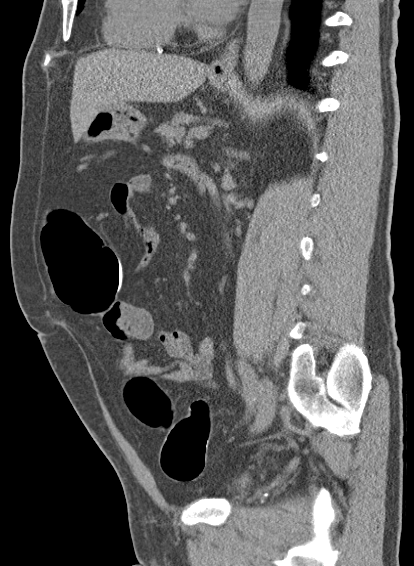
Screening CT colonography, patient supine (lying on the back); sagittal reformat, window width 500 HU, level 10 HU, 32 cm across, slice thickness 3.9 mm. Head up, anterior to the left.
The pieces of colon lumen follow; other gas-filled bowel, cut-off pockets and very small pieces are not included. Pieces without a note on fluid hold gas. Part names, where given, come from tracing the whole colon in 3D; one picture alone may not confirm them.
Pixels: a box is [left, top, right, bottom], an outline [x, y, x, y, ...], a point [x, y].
The plane lies 3 cm left of the midline. The open lumen of the colon shows in 3 places.
| Part | Place | Width | Content |
| --- | --- | --- | --- |
| transverse colon | [42, 212, 117, 312] | 4.8 cm | gas, with bright residue at its wall |
| sigmoid colon | [125, 379, 169, 425] | 2.6 cm | gas |
| sigmoid colon | [161, 402, 208, 479] | 3.2 cm | gas |